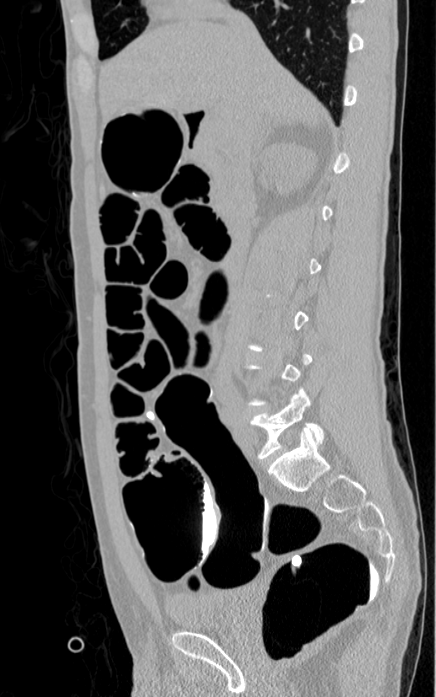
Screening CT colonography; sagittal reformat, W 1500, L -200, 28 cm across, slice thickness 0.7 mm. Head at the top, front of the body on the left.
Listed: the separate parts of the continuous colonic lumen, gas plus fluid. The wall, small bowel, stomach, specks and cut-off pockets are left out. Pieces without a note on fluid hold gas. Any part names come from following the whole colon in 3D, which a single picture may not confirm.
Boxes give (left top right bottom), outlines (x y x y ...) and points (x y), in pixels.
Position: supine, as the fluid layers on the posterior side.
The plane lies 3 cm right of the midline. The open lumen of the colon shows in 5 places.
Transverse colon near the right colic (hepatic) flexure at (102 111 182 191): 4.7 cm wide. Cecum at (123 459 214 580): 5.0 cm wide, fluid fills about 10%, contrast-tagged, about 1310 HU, fluid at (199 482 214 557). Sigmoid colon at outline (182 375 197 377 208 386 205 402 213 404 217 418 254 473 258 493 268 504 266 517 261 520 260 547 249 553 259 564 258 571 247 582 234 587 216 587 202 571 222 534 224 517 211 478 186 449 173 442 155 410 169 382): 3.3 cm wide, under 5% fluid, tagged bright, near 710 HU, up to 4 mm deep, fluid at (263 500 268 518). Rectum at outline (336 543 354 549 372 563 378 577 373 598 357 604 344 619 302 643 289 657 272 658 264 643 263 607 275 574 289 563 295 577 305 561 303 554): 4.5 cm wide, 5% of it is fluid, contrast-tagged, about 1070 HU, up to 8 mm deep, fluid at (367 559 378 603). Sigmoid colon at (268 505 319 553): 2.7 cm wide.